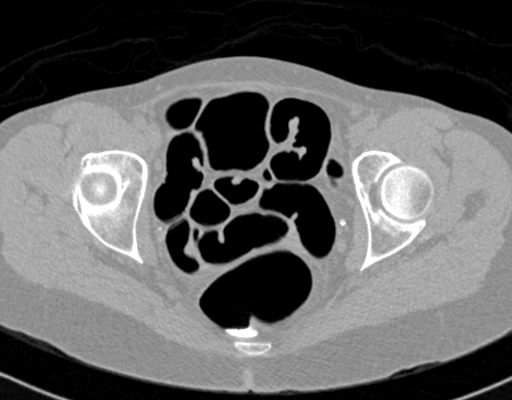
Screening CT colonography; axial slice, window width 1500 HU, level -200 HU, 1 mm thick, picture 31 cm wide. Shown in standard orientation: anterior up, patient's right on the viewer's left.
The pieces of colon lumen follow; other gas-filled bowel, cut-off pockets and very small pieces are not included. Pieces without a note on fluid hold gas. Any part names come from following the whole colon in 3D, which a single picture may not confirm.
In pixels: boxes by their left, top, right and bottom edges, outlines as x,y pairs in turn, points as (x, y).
The fluid lies against the back wall of the bowel, so the patient is supine (lying on the back).
The slice lies about 13 cm below the top of the iliac crests. The open lumen of the colon shows in 4 places.
Loop of colon, on the patient's right, at (l=167, t=99, r=200, b=128): 1.5 cm wide. Loop of colon, near the midline, at (l=196, t=93, r=268, b=169): 3.7 cm wide. Loop of colon, near the midline, at outline (276,252,298,257,308,269,310,288,305,299,289,314,273,321,251,313,247,326,252,334,248,337,227,332,202,309,203,294,226,273): 3.9 cm wide, about 5% fluid, contrast-tagged, about 1200 HU, up to 7 mm deep, fluid at (l=224, t=326, r=252, b=337). Loop of colon, on the patient's left, at (l=327, t=160, r=341, b=176): 0.8 cm wide.